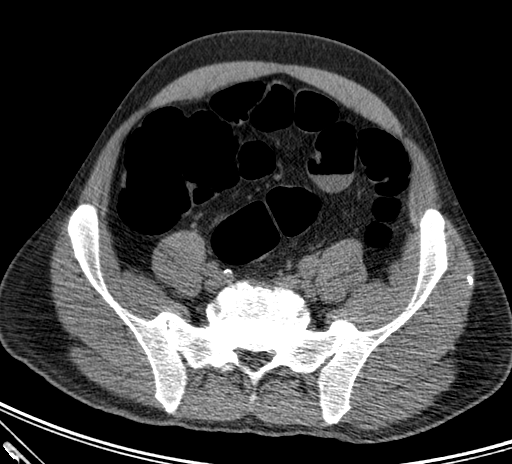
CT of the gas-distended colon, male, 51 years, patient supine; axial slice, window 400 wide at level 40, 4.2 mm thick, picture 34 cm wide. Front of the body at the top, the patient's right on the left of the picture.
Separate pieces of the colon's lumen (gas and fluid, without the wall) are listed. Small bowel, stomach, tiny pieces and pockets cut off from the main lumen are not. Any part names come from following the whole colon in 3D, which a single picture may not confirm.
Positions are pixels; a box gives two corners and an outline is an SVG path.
Height: about 5 cm below the iliac crests. The open lumen of the colon shows in 6 places.
1. Cecum near the ascending colon, on the patient's right: outline M169 108L184 120L201 112L211 113L219 125L229 129L234 150L224 170L212 179L201 182L191 179L184 169L178 171L176 176L188 206L174 213L177 217L166 229L151 232L132 226L119 211L121 196L136 193L128 181L127 148L136 132L151 140L155 133L144 126L146 119Z; 3.8 cm wide; filled with gas.
2. Sigmoid colon, near the midline: x1=212 y1=203 x2=277 y2=262; 3.0 cm wide; filled with gas.
3. Sigmoid colon, near the midline: x1=267 y1=188 x2=313 y2=234; 2.4 cm wide; gas-filled, no fluid.
4. Sigmoid colon near the descending colon, on the patient's left: outline M369 130H376L371 136L372 139L382 134L390 136L402 148L399 152V159L403 160L406 157L405 163L408 169L403 186L394 193H382L377 187L395 184L398 181L390 174L384 173L378 178H372L367 172L373 167L364 161L361 152V138Z; 2.2 cm wide; gas-filled, no fluid.
5. Junction of the sigmoid and descending colon, on the patient's left: x1=368 y1=226 x2=386 y2=244; 1.1 cm wide; gas only.
6. Junction of the sigmoid and descending colon, on the patient's left: x1=376 y1=200 x2=395 y2=219; 1.2 cm wide; gas-filled, no fluid.